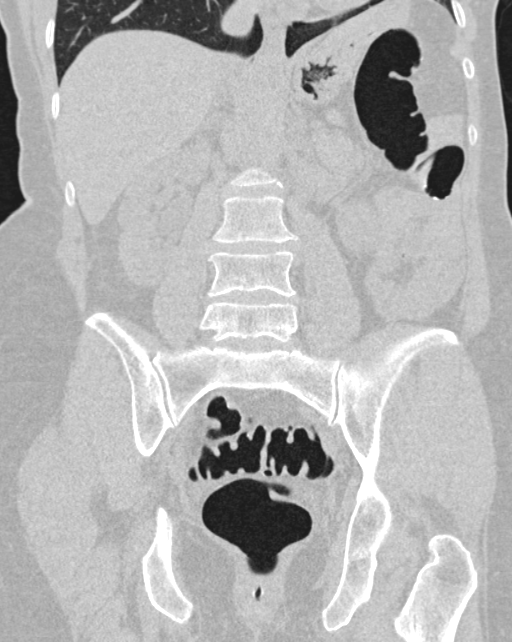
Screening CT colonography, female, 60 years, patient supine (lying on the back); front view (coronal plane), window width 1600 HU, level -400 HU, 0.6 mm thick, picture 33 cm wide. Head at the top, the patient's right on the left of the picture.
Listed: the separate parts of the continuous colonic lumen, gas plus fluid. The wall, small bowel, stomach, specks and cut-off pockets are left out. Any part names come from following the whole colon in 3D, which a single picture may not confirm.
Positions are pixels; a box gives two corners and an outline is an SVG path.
6 separate pieces of colon lumen.
1. Sigmoid colon, near the midline: outline M259 426L263 428L264 437L259 450L257 470L246 471L242 466H239L235 472L225 469L221 475L213 477L210 467L207 465L205 477L201 474L199 461L204 457V448H207L215 457H219L221 455L219 447L227 442L229 449L235 451L239 446L238 440L242 433H245L247 439L251 441Z; 1.6 cm wide; gas only.
2. Rectum, near the midline: outline M239 480L263 483L270 500L301 507L310 518L307 534L283 546L267 571L253 569L246 552L210 530L203 520L208 498Z; 3.9 cm wide; gas only.
3. Sigmoid colon, near the midline: outline M217 397L223 398L225 406L228 410L236 411L238 413L239 421L238 429L236 431L232 432L231 434H221L214 437L210 434V430H213L215 433L219 432L221 430L222 423L218 417L208 415V407L210 403Z; 1.1 cm wide; gas-filled, no fluid.
4. Sigmoid colon, on the patient's left: outline M278 428L286 432L285 441L289 445L294 441L295 431L300 428L305 431L310 441H315L316 435L325 456V465H328L329 458L332 463L328 474L325 475L322 472L314 477L308 476L310 467L306 459L301 461L299 469L294 475L288 471L286 464L281 466L278 474L276 461L272 455L269 457L268 466V445L272 439V432Z; 1.4 cm wide; gas only.
5. Descending colon running into the splenic flexure, on the patient's left: x1=355 y1=30 x2=426 y2=169; 3.4 cm wide; gas only.
6. Descending colon, on the patient's left: x1=427 y1=146 x2=463 y2=198; 1.8 cm wide; gas-filled, no fluid.